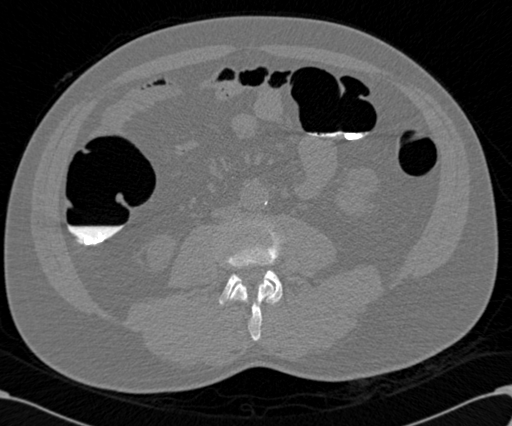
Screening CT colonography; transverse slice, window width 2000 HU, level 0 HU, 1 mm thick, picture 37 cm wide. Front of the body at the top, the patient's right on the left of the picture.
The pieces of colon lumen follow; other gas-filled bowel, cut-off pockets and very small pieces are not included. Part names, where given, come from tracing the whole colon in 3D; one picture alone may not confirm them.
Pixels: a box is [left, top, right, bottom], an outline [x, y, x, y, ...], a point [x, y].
The fluid lies against the back wall of the bowel, so the patient is supine (lying on the back).
Level: about 2 cm above the top of the iliac crests. Colon lumen: 3 pieces.
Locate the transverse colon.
On the patient's left, [291, 67, 375, 139], 3.3 cm wide, fluid fills about 10%, contrast-tagged, about 870 HU, up to 8 mm deep, fluid at [307, 129, 366, 139].
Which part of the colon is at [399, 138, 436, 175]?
Descending colon, 2.4 cm wide, filled with gas.
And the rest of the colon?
Ascending colon near the cecum, on the patient's right, [66, 137, 154, 244], 3.9 cm wide, fluid fills about 10%, tagged bright, near 890 HU, up to 15 mm deep, fluid at [68, 224, 122, 244].
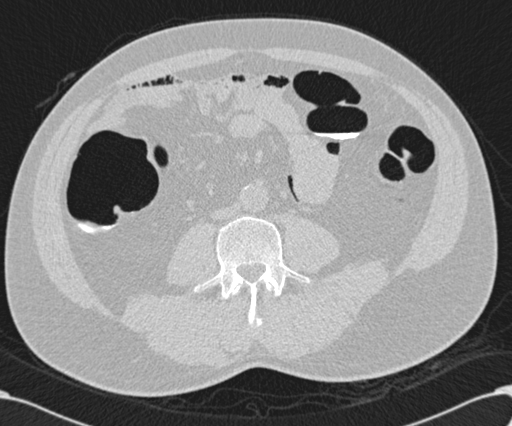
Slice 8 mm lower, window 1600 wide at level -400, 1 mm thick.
5 separate pieces of colon lumen.
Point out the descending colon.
On the patient's left, outline [402, 126, 419, 130, 432, 144, 433, 159, 423, 171, 416, 172, 410, 168, 408, 161, 413, 154, 408, 149, 402, 146, 400, 156, 389, 147, 390, 137, 396, 129], 1.6 cm wide, gas only.
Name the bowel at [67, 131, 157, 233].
Ascending colon near the cecum, 5.0 cm wide, about 5% fluid, tagged bright, near 280 HU, up to 10 mm deep, fluid at [78, 220, 113, 233].
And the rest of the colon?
Cecum, on the patient's right, [155, 147, 166, 165], 0.8 cm wide, no fluid.
Transverse colon, on the patient's left, [294, 71, 366, 138], 2.3 cm wide, 5% of it is fluid, contrast-tagged, about 1410 HU, up to 6 mm deep, fluid at [315, 131, 357, 138].
Junction of the sigmoid and descending colon, on the patient's left, [380, 154, 403, 180], 1.5 cm wide, gas-filled, no fluid.
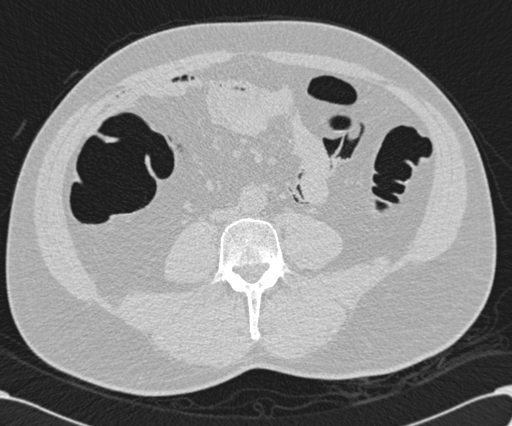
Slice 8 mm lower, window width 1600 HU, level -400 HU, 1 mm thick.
The open lumen of the colon shows in 4 places.
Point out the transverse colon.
On the patient's left, [308, 76, 356, 103], 1.7 cm wide, no fluid; on the patient's left, [331, 116, 349, 128], 0.9 cm wide, gas only.
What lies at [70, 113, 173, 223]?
Stretch from the ascending colon to the cecum, 4.7 cm wide, no fluid.
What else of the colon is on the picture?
Descending colon near the sigmoid colon, on the patient's left, outline [400, 126, 412, 128, 420, 137, 427, 138, 431, 151, 427, 156, 419, 156, 416, 164, 408, 158, 403, 160, 411, 169, 410, 175, 404, 180, 393, 180, 404, 187, 400, 193, 391, 193, 397, 199, 395, 202, 377, 195, 372, 189, 378, 186, 373, 179, 374, 175, 379, 173, 375, 168, 378, 153, 387, 134], 2.3 cm wide, filled with gas.